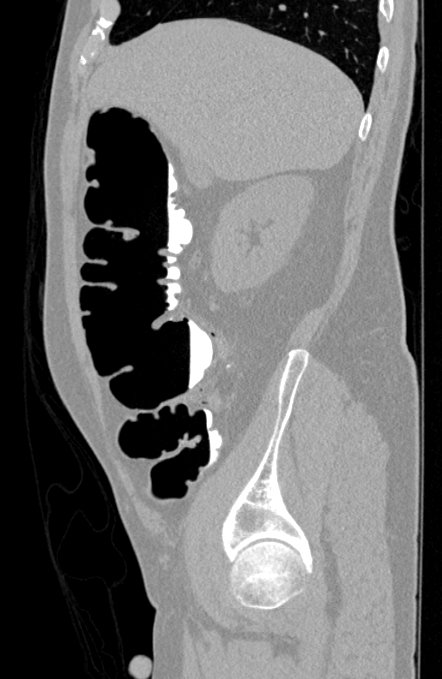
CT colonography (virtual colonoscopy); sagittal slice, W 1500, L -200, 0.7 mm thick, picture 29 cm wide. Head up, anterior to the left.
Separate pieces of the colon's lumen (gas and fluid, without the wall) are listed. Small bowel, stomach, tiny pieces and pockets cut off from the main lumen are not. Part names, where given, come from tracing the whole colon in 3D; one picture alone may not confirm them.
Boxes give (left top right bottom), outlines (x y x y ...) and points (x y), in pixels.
The fluid lies against the posterior wall of the bowel, so the patient is supine (face up).
The plane lies 9 cm right of the midline. Colon lumen: 2 pieces.
| Part | Place | Width | Content |
| --- | --- | --- | --- |
| stretch from the right colic (hepatic) flexure to the cecum | outline (111 108 146 121 173 169 173 208 183 210 191 226 188 243 156 250 175 258 162 261 163 268 179 272 156 283 177 284 179 291 174 307 150 327 186 318 211 345 201 378 154 408 130 408 115 397 110 381 134 367 99 374 82 320 91 314 81 308 83 286 118 287 110 280 83 279 85 263 108 263 85 253 87 234 103 228 120 232 125 242 140 235 111 219 94 223 85 208 89 187 100 186 86 177 96 164 88 126 94 113) | 4.9 cm | 10% of it is fluid, tagged bright, near 1010 HU, up to 17 mm deep, fluid at (166 162 191 248), (166 256 175 262), (165 267 179 278), (164 284 179 311) and (187 320 211 388) |
| sigmoid colon | outline (180 404 190 417 198 411 209 411 209 428 217 431 221 442 215 449 213 462 207 468 198 466 195 479 184 481 186 491 181 497 161 498 153 493 153 467 175 457 184 448 195 448 202 435 198 433 189 439 189 433 184 432 173 450 163 448 159 456 149 458 131 457 122 450 120 431 127 421 136 422 139 413 151 413 154 419 159 419 163 407 168 406 173 415) | 2.6 cm | about 10% fluid, tagged bright, near 980 HU, fluid at (199 410 221 468) |